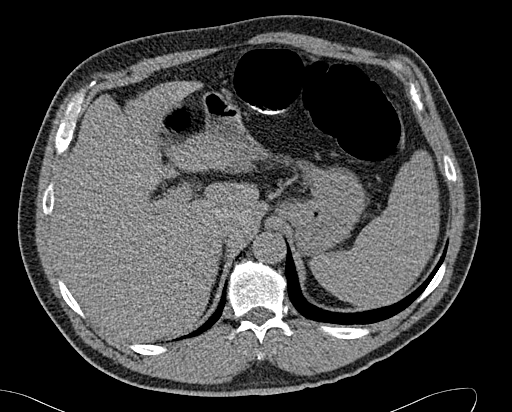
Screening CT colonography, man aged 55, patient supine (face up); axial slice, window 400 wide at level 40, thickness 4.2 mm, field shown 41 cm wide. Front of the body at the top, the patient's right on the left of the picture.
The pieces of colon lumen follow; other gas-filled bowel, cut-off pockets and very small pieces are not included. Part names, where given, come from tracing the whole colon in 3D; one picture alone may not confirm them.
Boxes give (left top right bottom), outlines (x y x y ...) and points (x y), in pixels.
The slice lies about 16 cm above the top of the iliac crests. 2 separate pieces of colon lumen.
1. Loop of colon, near the midline: (235 50 301 105); 3.9 cm wide; gas only.
2. Loop of colon, on the patient's left: (305 64 398 159); 5.1 cm wide; gas only.
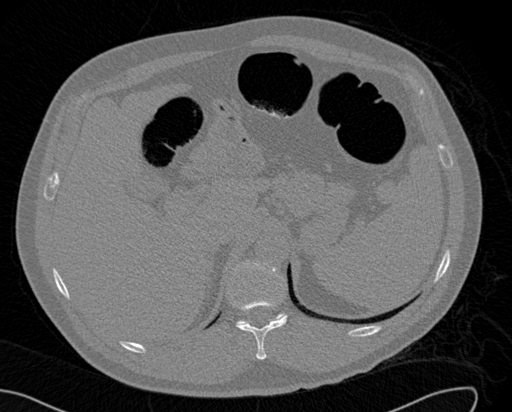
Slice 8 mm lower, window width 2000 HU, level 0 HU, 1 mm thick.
The open lumen of the colon shows in 3 places.
1. Loop of colon, on the patient's right: outline (181 97 190 99 198 106 201 111 201 123 188 141 184 140 174 148 161 141 173 154 165 165 156 165 145 156 147 148 143 146 143 134 146 127 156 119 158 109); 3.3 cm wide; gas-filled, no fluid.
2. Loop of colon, near the midline: (238 53 311 115); 4.2 cm wide; gas-filled, no fluid.
3. Loop of colon, on the patient's left: outline (344 73 357 78 358 88 370 83 380 95 372 102 391 104 401 118 404 138 385 162 369 162 353 156 338 138 341 124 329 124 319 113 323 86); 4.7 cm wide; filled with gas.
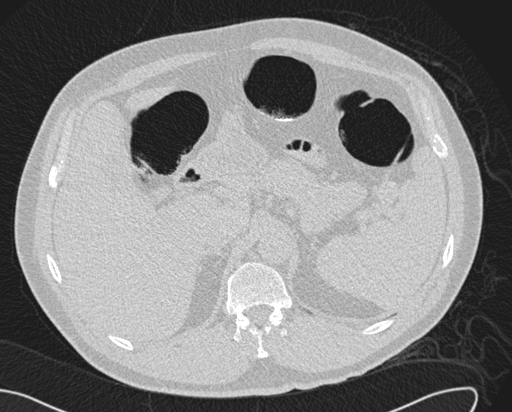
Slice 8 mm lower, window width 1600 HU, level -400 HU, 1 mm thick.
3 separate pieces of colon lumen.
1. Loop of colon, on the patient's right: (131 91 208 173); 4.4 cm wide; gas only.
2. Loop of colon, near the midline: (244 56 315 116); 4.1 cm wide; gas only.
3. Loop of colon, on the patient's left: (339 91 412 165); 4.6 cm wide; gas-filled, no fluid.